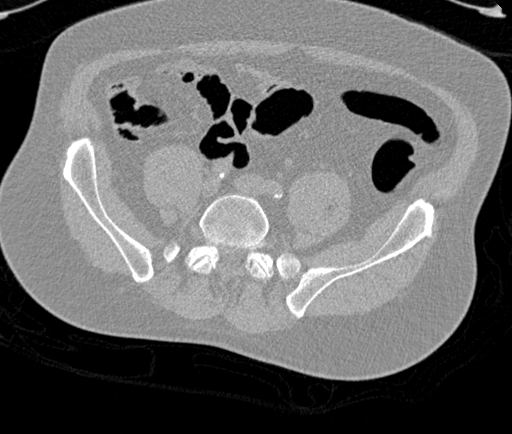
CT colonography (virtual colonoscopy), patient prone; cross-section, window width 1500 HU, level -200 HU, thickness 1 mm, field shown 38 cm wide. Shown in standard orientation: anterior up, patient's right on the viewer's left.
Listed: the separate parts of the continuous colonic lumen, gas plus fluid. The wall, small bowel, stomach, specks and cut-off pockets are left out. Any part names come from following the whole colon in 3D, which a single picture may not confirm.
Positions are pixels; a box gives two corners and an outline is an SVG path.
Level: about 3 cm below the iliac crests. 3 separate pieces of colon lumen.
1. Sigmoid colon, near the midline: outline M291 88L296 91L302 90L310 96L312 107L307 115H301L276 134L262 133L254 128L252 125L257 119L256 108L260 103L277 91Z; 2.6 cm wide; no fluid.
2. Sigmoid colon, on the patient's left: outline M350 91L396 97L415 105L431 119L438 136L428 141L422 137V132L416 133L400 123L350 110L343 99L345 93Z; 1.9 cm wide; filled with gas.
3. Junction of the sigmoid and descending colon, on the patient's left: x1=372 y1=141 x2=414 y2=191; 2.5 cm wide; gas only.